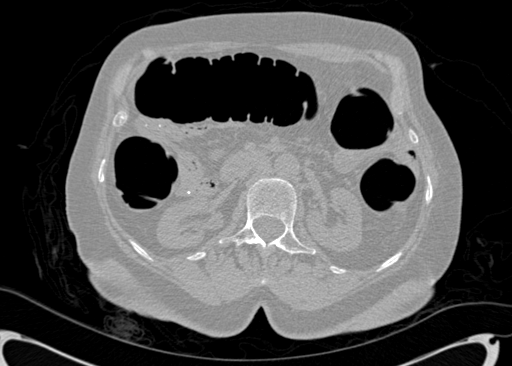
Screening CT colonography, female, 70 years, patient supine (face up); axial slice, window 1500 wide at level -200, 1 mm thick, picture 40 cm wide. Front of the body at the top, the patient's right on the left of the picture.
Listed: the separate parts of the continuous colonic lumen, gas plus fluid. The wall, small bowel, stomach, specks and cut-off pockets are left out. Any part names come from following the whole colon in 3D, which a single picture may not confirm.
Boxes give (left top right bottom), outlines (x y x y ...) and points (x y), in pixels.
The slice lies about 7 cm above the iliac crests. The open lumen of the colon shows in 4 places.
| Part | Side | Place | Width | Content |
| --- | --- | --- | --- | --- |
| loop of colon | on the patient's right | (115 137 177 207) | 4.1 cm | gas only |
| loop of colon | across the midline | (135 53 316 125) | 4.4 cm | gas-filled, no fluid |
| loop of colon | on the patient's left | (331 89 392 148) | 4.0 cm | gas only |
| loop of colon | on the patient's left | (360 159 414 210) | 3.2 cm | gas-filled, no fluid |